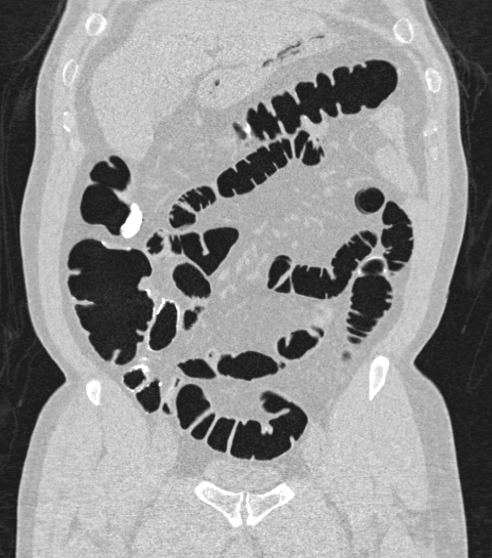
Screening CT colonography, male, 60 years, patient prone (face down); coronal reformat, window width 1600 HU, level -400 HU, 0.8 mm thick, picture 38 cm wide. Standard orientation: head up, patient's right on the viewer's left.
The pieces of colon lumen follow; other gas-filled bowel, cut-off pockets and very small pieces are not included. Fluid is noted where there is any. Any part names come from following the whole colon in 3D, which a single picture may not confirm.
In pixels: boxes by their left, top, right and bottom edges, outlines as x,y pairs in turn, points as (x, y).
Colon lumen: 8 pieces.
Cecum near the ascending colon, on the patient's right, at (l=68, t=240, r=152, b=363): 4.4 cm wide, gas, with bright residue at its wall. Transverse colon, on the patient's right, at (l=81, t=157, r=129, b=234): 2.8 cm wide, gas, with bright residue at its wall. Sigmoid colon, on the patient's right, at outline (186,385,194,385,198,387,201,390,202,398,206,400,209,405,197,415,188,426,184,428,181,426,178,416,176,401,180,390): 2.1 cm wide. Sigmoid colon, on the patient's right, at outline (210,415,214,415,204,435,201,438,197,438,192,435,192,431): 0.9 cm wide. Sigmoid colon, near the midline, at outline (221,418,227,420,234,420,226,440,225,451,221,451,220,449,214,448,208,442,209,436,218,420): 1.4 cm wide. Sigmoid colon, near the midline, at outline (266,392,291,402,305,415,306,422,301,433,296,439,290,434,289,447,270,459,257,459,254,454,249,458,231,454,233,439,240,422,245,426,248,421,255,421,259,424,259,432,262,435,271,435,274,428,269,422,291,411,288,406,276,412,267,411,264,406,266,398,262,396): 2.2 cm wide. Splenic flexure running into the transverse colon, on the patient's left, at outline (373,60,386,61,396,75,393,90,376,107,363,103,357,112,345,113,337,100,335,116,321,107,318,122,300,114,299,126,290,133,278,118,279,131,272,138,264,129,263,138,256,135,248,121,249,111,257,113,260,103,275,118,272,99,285,93,298,105,299,83,311,83,316,88,317,76,322,74,332,87,336,69,346,68,351,74,355,67,365,69,366,62): 2.8 cm wide. Descending colon near the sigmoid colon, on the patient's left, at outline (374,260,381,263,381,270,377,270,374,274,382,276,390,287,390,290,385,293,390,297,384,299,386,303,390,304,387,309,382,310,381,315,372,318,375,323,369,331,356,330,365,335,362,336,349,331,348,328,357,329,347,319,351,317,349,312,363,315,351,307,353,304,351,298,354,295,352,290,358,277,369,274,363,268): 2.5 cm wide, gas, with bright residue at its wall.